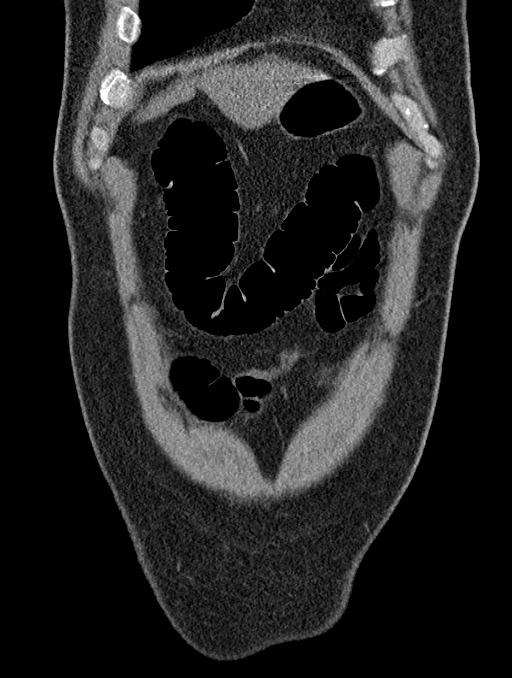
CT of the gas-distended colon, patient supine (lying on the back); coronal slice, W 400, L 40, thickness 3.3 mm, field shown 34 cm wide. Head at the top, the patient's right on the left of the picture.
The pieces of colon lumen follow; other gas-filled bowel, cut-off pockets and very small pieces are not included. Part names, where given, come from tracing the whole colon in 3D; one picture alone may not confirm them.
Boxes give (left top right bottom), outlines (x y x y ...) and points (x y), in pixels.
Colon lumen: 2 pieces.
| Part | Side | Place | Width | Content |
| --- | --- | --- | --- | --- |
| transverse colon running into the hepatic flexure | across the midline | outline (180 122 185 122 182 130 198 123 214 132 224 157 211 164 226 163 235 183 229 189 238 205 229 210 236 217 231 257 216 274 201 277 223 281 218 305 208 316 211 323 226 310 230 289 247 304 240 282 253 265 263 263 277 274 265 257 267 244 277 231 286 233 282 225 298 205 310 206 307 194 316 175 328 166 340 170 339 163 350 157 370 167 373 203 363 209 352 200 359 216 343 247 329 250 333 259 310 277 314 283 307 295 261 328 205 328 177 304 167 281 166 238 179 230 170 225 175 214 169 213 165 193 175 181 158 180 153 157) | 4.0 cm | gas-filled, no fluid |
| cecum near the ascending colon | on the patient's right | outline (185 361 206 362 206 366 216 372 216 376 203 384 199 391 209 388 221 378 226 379 236 396 235 404 230 412 220 417 208 417 192 404 189 399 194 394 184 394 176 375 177 366) | 2.1 cm | gas-filled, no fluid |